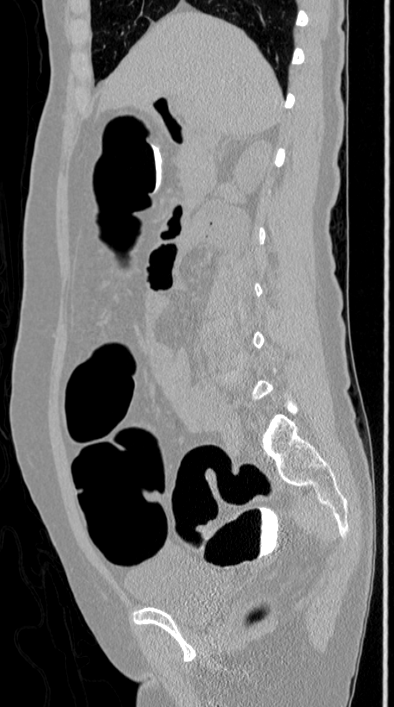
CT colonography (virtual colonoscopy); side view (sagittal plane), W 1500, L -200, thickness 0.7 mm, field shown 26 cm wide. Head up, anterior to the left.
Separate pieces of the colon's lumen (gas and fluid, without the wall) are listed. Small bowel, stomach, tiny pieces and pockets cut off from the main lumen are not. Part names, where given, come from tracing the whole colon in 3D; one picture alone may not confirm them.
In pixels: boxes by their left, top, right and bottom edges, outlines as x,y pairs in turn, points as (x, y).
Patient supine: fluid settles along the posterior wall.
The plane lies 3 cm right of the midline. Colon lumen: 5 pieces.
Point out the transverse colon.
(l=65, t=344, r=135, b=442), 4.3 cm wide, filled with gas; transverse colon running into the hepatic flexure, (l=93, t=117, r=161, b=256), 4.1 cm wide, fluid fills about 5%, contrast-tagged, about 1030 HU, fluid at (l=148, t=143, r=161, b=191).
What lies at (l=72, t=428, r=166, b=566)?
Cecum near the ascending colon, 4.5 cm wide, no fluid.
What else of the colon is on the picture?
Sigmoid colon, outline (206,445,216,446,225,453,234,476,239,475,242,465,253,465,264,475,269,491,256,493,242,504,227,501,219,491,217,474,207,467,203,475,217,512,214,518,194,527,201,541,193,543,176,530,172,498,182,459,191,450), 2.8 cm wide, gas-filled, no fluid.
Sigmoid colon, (l=204, t=509, r=278, b=566), 3.1 cm wide, about 25% fluid, tagged (1060 HU), up to 15 mm deep, fluid at (l=257, t=509, r=278, b=556).